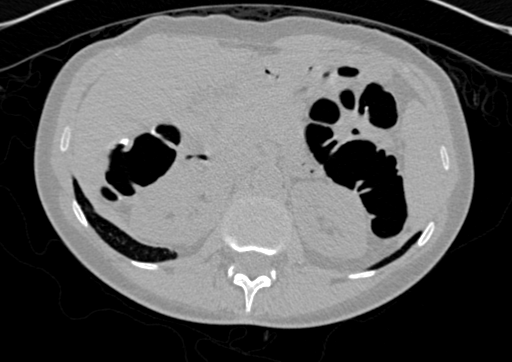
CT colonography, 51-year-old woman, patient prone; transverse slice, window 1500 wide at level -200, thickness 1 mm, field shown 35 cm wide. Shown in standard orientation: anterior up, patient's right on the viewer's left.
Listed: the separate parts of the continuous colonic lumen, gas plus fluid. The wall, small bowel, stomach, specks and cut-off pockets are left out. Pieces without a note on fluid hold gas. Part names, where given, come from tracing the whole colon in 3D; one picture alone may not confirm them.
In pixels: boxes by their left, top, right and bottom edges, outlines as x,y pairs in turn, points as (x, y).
Height: about 11 cm above the iliac crests. 7 separate pieces of colon lumen.
Right colic (hepatic) flexure, on the patient's right, at (l=102, t=188, r=116, b=199): 0.6 cm wide. Right colic (hepatic) flexure, on the patient's right, at outline (146,133,174,150,174,158,167,169,150,183,141,185,130,180,133,193,123,194,106,178,106,173,110,170,112,152,118,145,122,146,122,153,128,152,136,138): 2.8 cm wide, gas-filled; some tagged residue lies along the wall. Transverse colon running into the right colic (hepatic) flexure, on the patient's right, at (l=156, t=125, r=179, b=144): 0.9 cm wide. Descending colon near the splenic flexure, on the patient's left, at outline (309,124,328,127,332,132,320,144,325,147,336,141,329,150,330,156,355,140,368,141,376,152,383,150,386,157,393,156,395,173,401,177,406,211,397,233,382,237,373,231,372,220,377,216,367,210,360,196,372,188,358,190,363,179,356,180,350,188,327,174,307,142): 2.7 cm wide. Splenic flexure, on the patient's left, at (l=310, t=99, r=338, b=123): 1.5 cm wide. Splenic flexure, on the patient's left, at (l=340, t=91, r=353, b=108): 0.9 cm wide. Splenic flexure, on the patient's left, at (l=359, t=83, r=396, b=127): 1.8 cm wide.